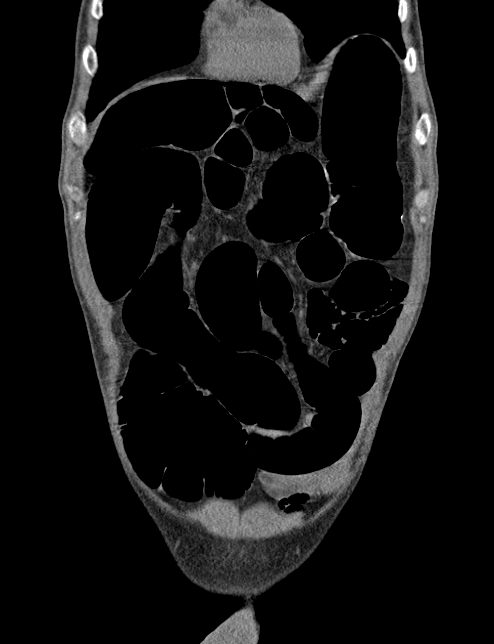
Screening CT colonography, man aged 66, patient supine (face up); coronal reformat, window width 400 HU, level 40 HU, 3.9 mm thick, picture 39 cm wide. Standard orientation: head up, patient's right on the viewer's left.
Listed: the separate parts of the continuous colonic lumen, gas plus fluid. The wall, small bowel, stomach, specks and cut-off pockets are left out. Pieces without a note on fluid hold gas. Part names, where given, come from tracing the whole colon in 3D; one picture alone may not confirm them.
Pixels: a box is [left, top, right, bottom], an outline [x, y, x, y, ...], a point [x, y].
The open lumen of the colon shows in 7 places.
Colon, on the patient's right, at outline [187, 81, 214, 82, 222, 90, 230, 118, 212, 142, 195, 148, 172, 140, 146, 144, 133, 148, 100, 171, 87, 168, 86, 161, 103, 120, 114, 106, 145, 89]: 5.2 cm wide. Colon, on the patient's right, at outline [153, 149, 185, 154, 195, 161, 199, 178, 196, 210, 183, 220, 181, 216, 187, 210, 174, 200, 179, 192, 171, 191, 170, 204, 162, 208, 146, 263, 125, 291, 110, 298, 98, 283, 90, 254, 90, 192, 101, 176]: 5.6 cm wide. Colon, on the patient's right, at outline [149, 356, 169, 360, 183, 375, 182, 381, 154, 396, 189, 384, 201, 398, 210, 396, 244, 432, 242, 446, 247, 447, 254, 468, 249, 484, 240, 494, 216, 492, 216, 484, 207, 491, 206, 476, 202, 475, 200, 495, 180, 497, 163, 483, 167, 464, 157, 484, 149, 483, 139, 473, 126, 444, 123, 431, 127, 429, 123, 427, 129, 422, 122, 420, 119, 403, 125, 397, 129, 372]: 6.2 cm wide. Colon, across the midline, at outline [166, 257, 176, 264, 185, 308, 215, 342, 236, 355, 265, 358, 279, 369, 297, 402, 297, 414, 290, 424, 265, 426, 259, 421, 240, 420, 183, 361, 140, 343, 128, 330, 124, 313, 128, 299, 145, 274]: 5.0 cm wide. Colon, near the midline, at [197, 244, 259, 348]: 4.7 cm wide. Colon, on the patient's left, at [251, 154, 326, 240]: 4.7 cm wide. Colon, on the patient's left, at [323, 36, 401, 258]: 5.7 cm wide.